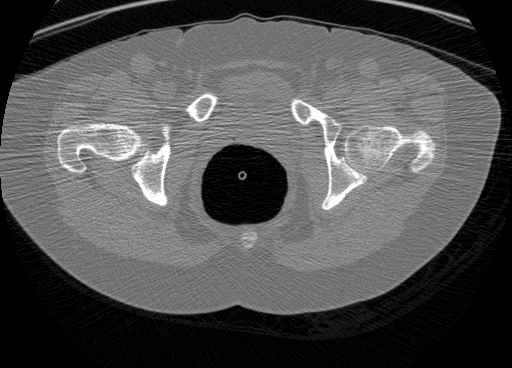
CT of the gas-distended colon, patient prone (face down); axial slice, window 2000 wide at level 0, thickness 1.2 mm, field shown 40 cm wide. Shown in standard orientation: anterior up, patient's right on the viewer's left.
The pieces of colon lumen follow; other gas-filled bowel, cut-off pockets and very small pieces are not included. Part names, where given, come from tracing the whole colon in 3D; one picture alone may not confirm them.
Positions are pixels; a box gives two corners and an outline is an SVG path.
The slice lies about 15 cm below the iliac crests. One piece of colon lumen.
| Part | Side | Place | Width | Content |
| --- | --- | --- | --- | --- |
| rectum | near the midline | x1=202 y1=145 x2=286 y2=223 | 6.0 cm | gas-filled, no fluid |